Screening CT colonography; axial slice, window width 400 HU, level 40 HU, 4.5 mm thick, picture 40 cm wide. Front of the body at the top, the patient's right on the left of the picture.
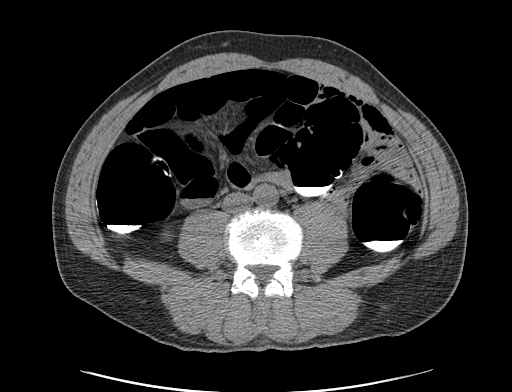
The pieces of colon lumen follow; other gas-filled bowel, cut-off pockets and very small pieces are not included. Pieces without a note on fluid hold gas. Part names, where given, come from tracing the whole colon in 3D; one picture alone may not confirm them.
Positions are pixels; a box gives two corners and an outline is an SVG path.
The fluid lies against the posterior wall of the bowel, so the patient is supine (face up).
Level: about 1 cm above the top of the iliac crests. Colon lumen: 3 pieces.
Ascending colon, on the patient's right, at x1=97 y1=146 x2=174 y2=232: 5.0 cm wide, fluid fills about 5%, tagged bright, near 1140 HU, up to 8 mm deep, fluid at x1=107 y1=223 x2=141 y2=232. Sigmoid colon, on the patient's left, at outline M334 99L344 100L355 108L357 119H348L347 123L358 125L361 140L347 167H338L336 175L329 173L330 186L319 194L308 195L297 189L293 170L281 153L283 149L288 150V142L293 139L295 150L302 149L304 143L297 137L298 133L305 129L312 136L316 125L306 124L312 119L306 117L307 111Z: 3.5 cm wide, about 5% fluid, contrast-tagged, about 1070 HU, up to 9 mm deep, fluid at x1=296 y1=184 x2=330 y2=195. Descending colon near the sigmoid colon, on the patient's left, at x1=353 y1=184 x2=410 y2=250: 3.6 cm wide, about 10% fluid, tagged bright, near 920 HU, up to 10 mm deep, fluid at x1=363 y1=238 x2=401 y2=250.
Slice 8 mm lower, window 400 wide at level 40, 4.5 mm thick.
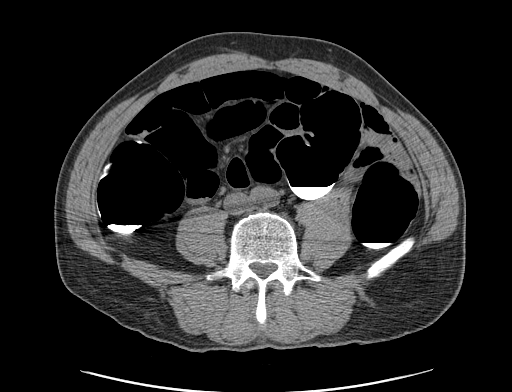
The open lumen of the colon shows in 4 places.
Ascending colon, on the patient's right, at x1=98 y1=143 x2=183 y2=232: 4.5 cm wide, 5% of it is fluid, tagged (1360 HU), up to 8 mm deep, fluid at x1=108 y1=223 x2=140 y2=232. Sigmoid colon, on the patient's left, at outline M331 92L349 97L356 105L358 140L346 164L329 184L332 185L329 190L316 198H302L291 188L294 186L277 148L293 137H299L309 148L313 146L308 137L313 139L316 134L310 128L304 129L301 109Z: 3.8 cm wide, about 5% fluid, tagged bright, near 1070 HU, up to 12 mm deep, fluid at x1=291 y1=185 x2=332 y2=199. Descending colon near the sigmoid colon, on the patient's left, at x1=353 y1=177 x2=417 y2=247: 4.4 cm wide, about 5% fluid, tagged (820 HU), up to 5 mm deep, fluid at x1=362 y1=241 x2=390 y2=247. Junction of the sigmoid and descending colon, on the patient's left, at outline M380 164L389 165L395 171L390 174L365 179L367 173L374 166Z: 0.9 cm wide.
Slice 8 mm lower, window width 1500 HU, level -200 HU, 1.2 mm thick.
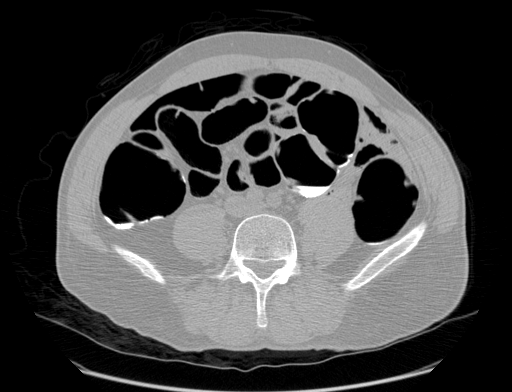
The open lumen of the colon shows in 6 places.
Ascending colon, on the patient's right, at x1=100 y1=143 x2=184 y2=228: 5.5 cm wide, about 5% fluid, tagged bright, near 660 HU, fluid at x1=104 y1=215 x2=143 y2=228 and x1=150 y1=215 x2=162 y2=219. Ascending colon near the cecum, on the patient's right, at outline M141 133H146L154 136L159 141L161 147H149L133 139L134 136Z: 0.9 cm wide. Sigmoid colon, near the midline, at x1=245 y1=131 x2=269 y2=155: 1.6 cm wide. Sigmoid colon, on the patient's left, at outline M298 134L304 136L315 155L335 172L332 180L321 186L328 187L315 196L306 197L301 194L297 187L304 185L299 180L285 175L276 159V156L280 154V143Z: 2.8 cm wide, about 10% fluid, contrast-tagged, about 1140 HU, up to 10 mm deep, fluid at x1=297 y1=185 x2=328 y2=197. Sigmoid colon, on the patient's left, at outline M322 91L330 95L336 91L349 97L357 109L353 150L350 156L349 153L344 155L346 159L343 165L330 158L327 153L331 151L316 134L308 132L302 126L299 118V105L306 100L311 101Z: 3.7 cm wide, gas-filled; some tagged residue lies along the wall. Descending colon near the sigmoid colon, on the patient's left, at x1=352 y1=159 x2=417 y2=245: 3.8 cm wide.